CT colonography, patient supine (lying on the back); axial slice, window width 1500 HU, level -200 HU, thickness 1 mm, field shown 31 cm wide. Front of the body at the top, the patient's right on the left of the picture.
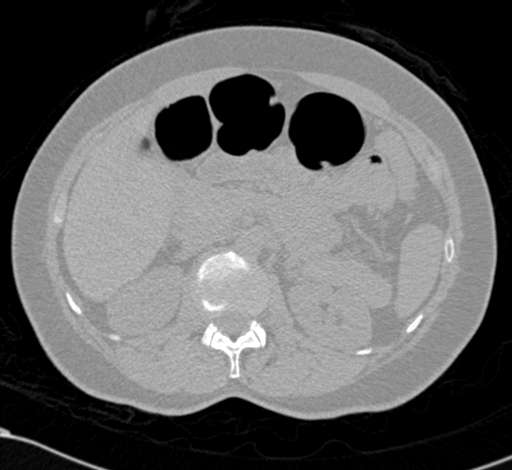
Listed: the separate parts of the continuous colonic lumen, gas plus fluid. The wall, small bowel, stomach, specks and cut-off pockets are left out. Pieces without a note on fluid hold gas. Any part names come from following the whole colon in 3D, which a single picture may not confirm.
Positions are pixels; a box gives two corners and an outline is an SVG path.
Level: about 9 cm above the top of the iliac crests. 3 separate pieces of colon lumen.
Loop of colon, on the patient's right, at x1=156 y1=96 x2=211 y2=159: 3.3 cm wide. Loop of colon, near the midline, at x1=210 y1=75 x2=284 y2=154: 3.3 cm wide. Loop of colon, on the patient's left, at x1=289 y1=93 x2=363 y2=168: 4.0 cm wide.